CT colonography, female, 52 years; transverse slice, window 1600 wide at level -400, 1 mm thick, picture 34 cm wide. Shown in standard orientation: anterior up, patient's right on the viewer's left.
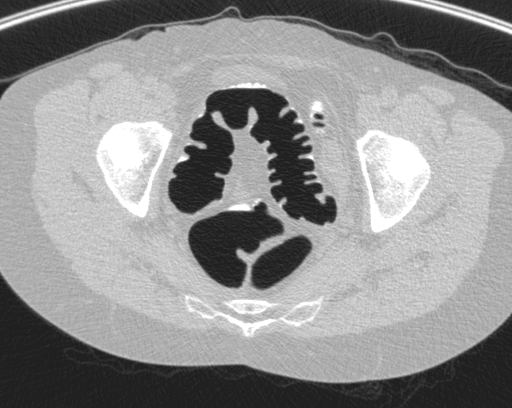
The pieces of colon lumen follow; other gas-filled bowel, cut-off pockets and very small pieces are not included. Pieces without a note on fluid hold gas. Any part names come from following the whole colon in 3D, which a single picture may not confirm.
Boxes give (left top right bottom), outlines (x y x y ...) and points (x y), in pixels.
Patient prone (face down): fluid settles along the front wall.
Level: about 11 cm below the iliac crests. Colon lumen: 3 pieces.
| Part | Side | Place | Width | Content |
| --- | --- | --- | --- | --- |
| sigmoid colon | across the midline | outline (256 83 286 101 279 118 291 111 292 123 302 126 291 139 307 137 300 145 310 150 296 156 312 162 302 174 315 176 302 183 320 185 313 193 320 205 333 200 332 221 291 216 283 206 287 197 274 197 271 190 282 180 271 181 276 169 269 162 278 154 268 151 268 139 260 142 252 135 259 119 253 105 241 127 230 126 218 109 209 112 233 146 227 172 213 173 223 180 220 197 191 212 172 201 174 169 190 158 185 149 207 148 191 133 207 112 210 95) | 2.7 cm | a little fluid, contrast-tagged, about 380 HU, up to 5 mm deep, fluid at (225 83 267 89) |
| sigmoid colon near the rectum | near the midline | outline (261 203 265 206 265 214 276 219 282 229 260 239 251 251 237 246 235 256 245 265 244 273 239 285 225 285 213 278 195 256 189 241 191 228 220 213 254 212) | 3.0 cm | gas-filled; some tagged residue lies along the wall |
| rectum near the sigmoid colon | near the midline | outline (298 237 306 239 310 246 301 261 288 274 266 287 254 284 252 272 258 259 286 241) | 1.9 cm | gas |